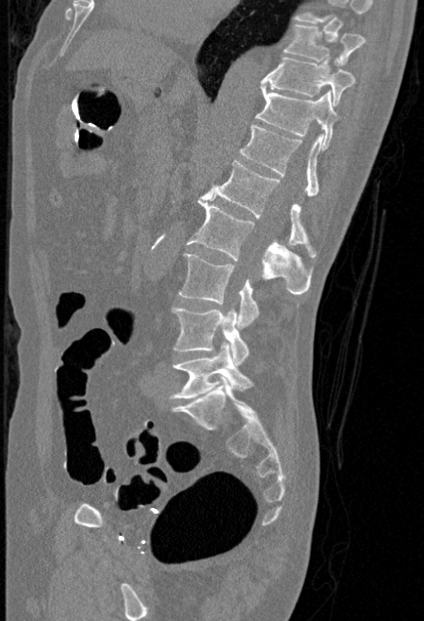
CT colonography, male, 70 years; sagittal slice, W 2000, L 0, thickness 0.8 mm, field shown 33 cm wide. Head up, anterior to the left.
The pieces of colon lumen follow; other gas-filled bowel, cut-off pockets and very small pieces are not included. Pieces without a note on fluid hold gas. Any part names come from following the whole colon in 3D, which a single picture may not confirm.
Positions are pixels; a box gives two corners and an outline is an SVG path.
Position: prone (face down), as the fluid layers on the front side.
The plane lies in the midline. Colon lumen: 10 pieces.
| Part | Place | Width | Content |
| --- | --- | --- | --- |
| sigmoid colon | outline M94 329L107 334L109 345L94 359L91 367L80 368L86 375L84 394L68 397L71 401H85L72 411L89 412L94 430V441L90 445L97 448L103 462L100 477L93 483L84 484L71 477L67 466L68 447L57 372L64 365L65 351Z | 2.6 cm | gas-filled; some tagged residue lies along the wall |
| transverse colon | x1=72 y1=91 x2=120 y2=128 | 2.4 cm | about 10% fluid, tagged (1500 HU), fluid at x1=72 y1=98 x2=83 y2=123 |
| transverse colon | x1=75 y1=128 x2=101 y2=149 | 1.3 cm | about 15% fluid, contrast-tagged, about 1570 HU, up to 4 mm deep, fluid at x1=75 y1=129 x2=79 y2=142 |
| sigmoid colon | x1=107 y1=469 x2=114 y2=482 | 0.6 cm | gas |
| sigmoid colon | outline M137 475H139L138 477L146 485H149L151 482L150 481L152 482L158 489L159 493L148 503H138L136 507L122 509L119 505L120 488L121 486L130 485L132 479Z | 1.7 cm | gas, with bright residue at its wall |
| sigmoid colon | x1=127 y1=440 x2=134 y2=455 | 0.6 cm | gas |
| sigmoid colon | x1=140 y1=430 x2=157 y2=463 | 1.1 cm | gas |
| sigmoid colon | x1=148 y1=467 x2=166 y2=481 | 0.6 cm | gas |
| rectum | x1=151 y1=471 x2=256 y2=563 | 5.7 cm | gas |
| sigmoid colon | x1=167 y1=442 x2=198 y2=471 | 2.2 cm | gas |